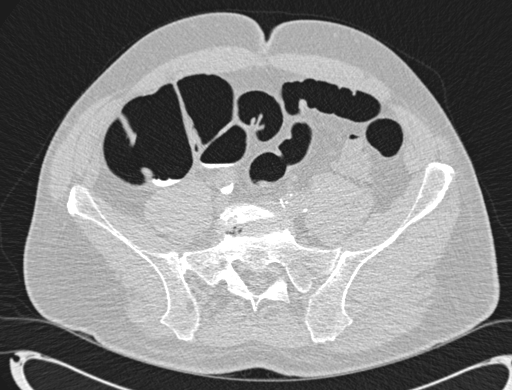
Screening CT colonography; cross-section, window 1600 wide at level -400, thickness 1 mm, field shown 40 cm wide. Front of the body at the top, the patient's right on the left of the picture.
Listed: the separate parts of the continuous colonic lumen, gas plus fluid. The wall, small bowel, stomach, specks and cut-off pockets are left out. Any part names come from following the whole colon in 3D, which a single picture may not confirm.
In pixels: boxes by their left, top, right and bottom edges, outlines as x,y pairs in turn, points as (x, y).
Position: supine (lying on the back), as the fluid layers on the posterior side.
The slice lies about 5 cm below the iliac crests. The open lumen of the colon shows in 6 places.
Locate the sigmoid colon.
Near the midline, outline (298,123,305,124,309,129,310,138,303,156,296,162,287,163,283,174,275,180,252,179,250,170,254,160,266,153,272,153,282,158,284,155,279,146,285,140,292,138,293,126), 2.1 cm wide, filled with gas; on the patient's left, outline (307,79,334,85,339,90,348,89,352,96,355,96,357,91,367,94,377,101,378,111,366,120,356,121,334,112,324,112,315,106,310,107,304,98,299,97,298,110,292,114,285,107,283,85,301,83), 2.2 cm wide, gas-filled, no fluid.
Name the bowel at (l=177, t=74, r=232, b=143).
Cecum, 3.7 cm wide, gas only.
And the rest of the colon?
Ascending colon near the cecum, on the patient's right, (l=104, t=84, r=191, b=185), 4.0 cm wide, a little fluid, tagged (720 HU), up to 7 mm deep, fluid at (l=153, t=177, r=179, b=185).
Cecum, near the midline, (l=201, t=126, r=245, b=167), 2.3 cm wide, 5% of it is fluid, contrast-tagged, about 680 HU, up to 4 mm deep, fluid at (l=203, t=163, r=222, b=167).
Junction of the sigmoid and descending colon, on the patient's left, (l=366, t=119, r=402, b=156), 2.4 cm wide, no fluid.
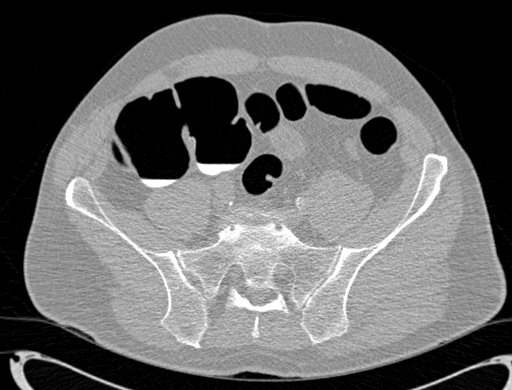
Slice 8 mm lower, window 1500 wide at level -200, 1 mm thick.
The open lumen of the colon shows in 6 places.
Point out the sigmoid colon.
Near the midline, (l=243, t=155, r=281, b=193), 1.7 cm wide, filled with gas; on the patient's left, (l=276, t=84, r=305, b=120), 1.7 cm wide, gas-filled, no fluid; on the patient's left, outline (308,84,328,86,349,92,367,101,370,106,369,110,365,115,353,118,327,113,310,103,306,91), 2.0 cm wide, filled with gas.
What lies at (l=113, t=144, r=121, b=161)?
Ascending colon near the cecum, 0.4 cm wide, gas only.
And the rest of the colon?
Cecum near the ascending colon, on the patient's right, (l=115, t=77, r=250, b=186), 4.7 cm wide, fluid fills about 5%, tagged bright, near 790 HU, up to 10 mm deep, fluid at (l=198, t=162, r=239, b=174) and (l=141, t=177, r=176, b=186).
Junction of the sigmoid and descending colon, on the patient's left, (l=361, t=117, r=395, b=153), 2.5 cm wide, no fluid.
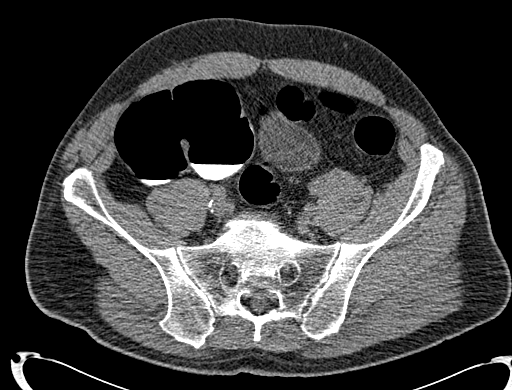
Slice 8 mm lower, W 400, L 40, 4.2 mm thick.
The open lumen of the colon shows in 4 places.
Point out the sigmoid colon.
Near the midline, (l=240, t=166, r=278, b=203), 2.2 cm wide, no fluid; on the patient's left, outline (286,89,293,89,299,94,298,101,302,108,308,108,309,111,307,114,297,119,293,119,290,118,279,107,277,101,278,97), 1.7 cm wide, gas-filled, no fluid.
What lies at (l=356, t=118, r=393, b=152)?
Junction of the sigmoid and descending colon, 2.7 cm wide, gas only.
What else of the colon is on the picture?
Cecum, on the patient's right, (l=116, t=81, r=252, b=183), 4.8 cm wide, fluid fills about 10%, tagged bright, near 750 HU, up to 14 mm deep, fluid at (l=192, t=162, r=241, b=179) and (l=141, t=178, r=169, b=183).